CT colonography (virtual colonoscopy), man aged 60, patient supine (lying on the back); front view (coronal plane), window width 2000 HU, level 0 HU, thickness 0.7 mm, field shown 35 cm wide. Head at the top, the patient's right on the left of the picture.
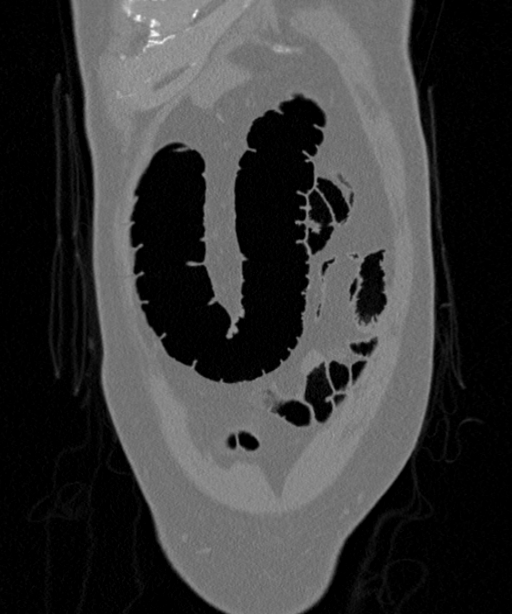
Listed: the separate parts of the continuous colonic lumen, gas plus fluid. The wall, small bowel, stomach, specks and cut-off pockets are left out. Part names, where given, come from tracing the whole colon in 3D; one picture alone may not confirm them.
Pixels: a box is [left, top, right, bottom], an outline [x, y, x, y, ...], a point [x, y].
Colon lumen: 2 pieces.
| Part | Side | Place | Width | Content |
| --- | --- | --- | --- | --- |
| transverse colon near the hepatic flexure | across the midline | outline [298, 96, 318, 107, 324, 120, 312, 124, 322, 134, 315, 152, 301, 149, 303, 160, 312, 163, 312, 186, 305, 193, 295, 190, 305, 198, 298, 205, 305, 215, 293, 222, 304, 225, 303, 238, 294, 242, 304, 246, 308, 266, 300, 292, 301, 333, 294, 347, 286, 348, 285, 359, 266, 373, 262, 368, 251, 380, 213, 380, 195, 369, 197, 359, 186, 364, 167, 352, 162, 341, 167, 333, 158, 335, 142, 308, 149, 300, 140, 298, 136, 283, 145, 272, 134, 272, 144, 245, 132, 243, 135, 191, 162, 148, 180, 144, 172, 151, 199, 154, 205, 188, 198, 239, 204, 253, 200, 262, 185, 264, 205, 267, 213, 293, 206, 304, 217, 302, 224, 309, 230, 321, 224, 336, 232, 339, 245, 317, 243, 261, 248, 259, 236, 231, 239, 162, 247, 151, 257, 151, 247, 140, 254, 121, 268, 111, 283, 114, 280, 106] | 4.7 cm | gas-filled, no fluid |
| sigmoid colon | near the midline | [239, 433, 257, 448] | 0.8 cm | gas only |